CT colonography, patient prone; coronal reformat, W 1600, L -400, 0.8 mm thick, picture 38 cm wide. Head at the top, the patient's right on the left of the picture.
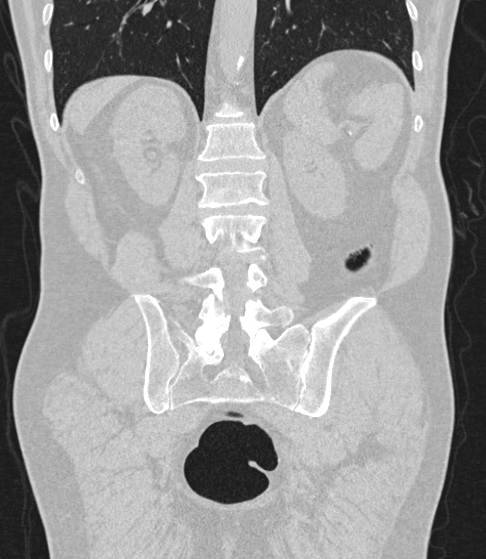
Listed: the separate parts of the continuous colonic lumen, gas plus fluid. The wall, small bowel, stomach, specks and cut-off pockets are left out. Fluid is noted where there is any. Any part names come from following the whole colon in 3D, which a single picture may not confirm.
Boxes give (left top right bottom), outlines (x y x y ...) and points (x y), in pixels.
2 separate pieces of colon lumen.
Rectum, near the midline, at (184 421 277 503): 4.7 cm wide. Descending colon, on the patient's left, at (346 249 368 269): 0.8 cm wide.